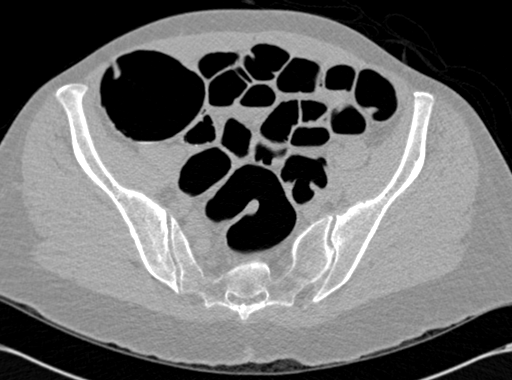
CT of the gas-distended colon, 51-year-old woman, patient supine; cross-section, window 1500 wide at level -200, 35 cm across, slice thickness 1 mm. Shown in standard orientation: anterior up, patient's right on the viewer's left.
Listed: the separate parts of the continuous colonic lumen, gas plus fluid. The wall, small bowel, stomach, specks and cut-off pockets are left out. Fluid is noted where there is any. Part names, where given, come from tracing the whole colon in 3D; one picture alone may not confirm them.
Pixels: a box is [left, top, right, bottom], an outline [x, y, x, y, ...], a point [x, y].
The slice lies about 8 cm below the top of the iliac crests. The open lumen of the colon shows in 6 places.
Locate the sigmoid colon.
On the patient's right, [179, 148, 229, 194], 2.3 cm wide; near the midline, outline [246, 165, 266, 169, 276, 177, 295, 219, 291, 230, 277, 243, 240, 250, 229, 245, 227, 233, 243, 217, 257, 212, 259, 200, 253, 197, 236, 214, 219, 220, 208, 216, 206, 207, 235, 171], 2.7 cm wide; near the midline, [255, 145, 273, 164], 0.8 cm wide; on the patient's left, outline [292, 156, 301, 156, 312, 160, 322, 158, 325, 162, 321, 165, 326, 179, 324, 186, 319, 186, 311, 179, 308, 182, 308, 187, 312, 191, 312, 195, 309, 199, 302, 202, 297, 202, 293, 196, 293, 189, 297, 179, 294, 178, 291, 181, 289, 179, 284, 180, 281, 175, 287, 160], 1.6 cm wide; on the patient's left, [355, 70, 395, 120], 2.1 cm wide.
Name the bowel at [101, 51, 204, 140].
Cecum, 5.6 cm wide.